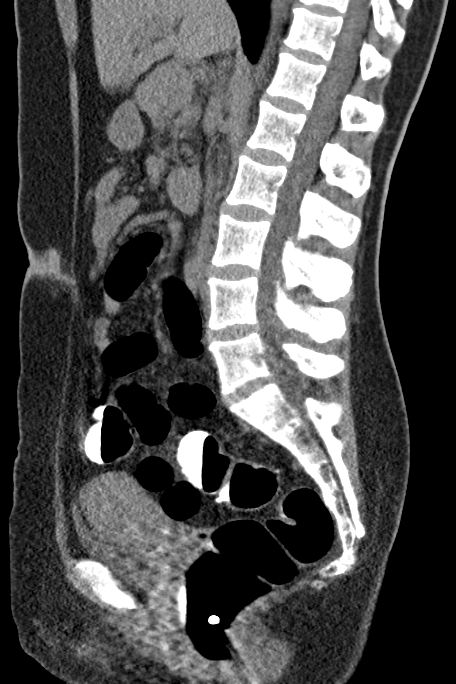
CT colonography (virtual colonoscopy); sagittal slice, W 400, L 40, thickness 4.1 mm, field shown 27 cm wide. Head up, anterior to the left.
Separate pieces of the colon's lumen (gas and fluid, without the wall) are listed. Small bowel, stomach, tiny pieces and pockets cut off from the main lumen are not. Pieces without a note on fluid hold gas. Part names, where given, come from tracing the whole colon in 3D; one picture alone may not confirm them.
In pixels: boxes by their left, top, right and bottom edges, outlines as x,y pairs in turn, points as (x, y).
Position: prone, as the fluid layers on the anterior side.
The plane lies in the midline. Colon lumen: 5 pieces.
| Part | Place | Width | Content |
| --- | --- | --- | --- |
| transverse colon | (l=83, t=412, r=130, b=460) | 2.1 cm | 50% of it is fluid, tagged bright, near 730 HU, up to 13 mm deep, fluid at (l=83, t=412, r=105, b=460) |
| rectum | outline (238,522,261,527,289,561,292,572,284,581,276,582,262,572,245,569,267,589,236,608,225,624,217,613,205,617,203,622,220,632,216,637,226,653,209,657,189,630,191,614,185,622,181,620,177,609,180,578,190,578,192,569,207,554,227,560,215,535) | 3.2 cm | fluid fills about 5%, contrast-tagged, about 300 HU, up to 8 mm deep, fluid at (l=177, t=575, r=190, b=620) |
| sigmoid colon | (l=179, t=433, r=226, b=490) | 2.2 cm | about 65% fluid, tagged (1040 HU), up to 18 mm deep, fluid at (l=179, t=433, r=209, b=486) |
| sigmoid colon | (l=231, t=464, r=273, b=506) | 2.0 cm | gas |
| rectosigmoid region | outline (303,490,314,494,326,511,330,523,330,540,326,548,315,559,310,560,299,559,269,525,270,522,279,522,291,528,300,525,295,516,286,512,285,505,292,494) | 2.1 cm | gas |